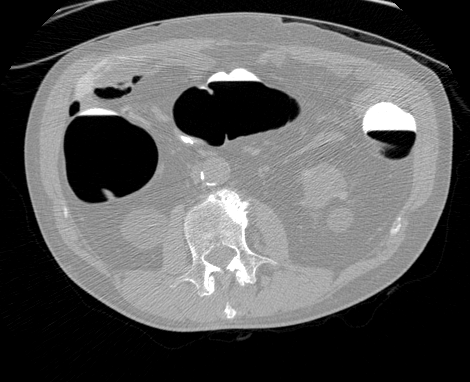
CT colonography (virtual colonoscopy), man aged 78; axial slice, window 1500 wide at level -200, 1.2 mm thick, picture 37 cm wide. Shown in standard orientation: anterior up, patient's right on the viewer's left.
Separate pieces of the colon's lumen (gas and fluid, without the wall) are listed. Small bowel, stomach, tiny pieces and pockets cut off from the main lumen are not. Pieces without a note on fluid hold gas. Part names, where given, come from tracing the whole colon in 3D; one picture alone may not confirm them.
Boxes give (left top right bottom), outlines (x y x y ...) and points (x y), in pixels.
Patient prone: fluid settles along the front wall.
Level: about 6 cm above the iliac crests. Colon lumen: 3 pieces.
1. Colonic loop, on the patient's right: (64 109 157 202); 5.8 cm wide; about 5% fluid, tagged bright, near 680 HU, up to 6 mm deep, fluid at (79 109 117 116).
2. Colonic loop, across the midline: outline (239 68 250 72 264 86 293 99 298 107 296 115 280 126 231 139 225 133 219 145 180 129 173 110 179 97 193 87 213 95 209 79 216 73); 4.7 cm wide; fluid fills about 10%, tagged bright, near 710 HU, up to 12 mm deep, fluid at (209 68 259 83).
3. Colonic loop, on the patient's left: (366 102 415 157); 3.0 cm wide; about 65% fluid, tagged (780 HU), up to 24 mm deep, fluid at (366 102 415 132).